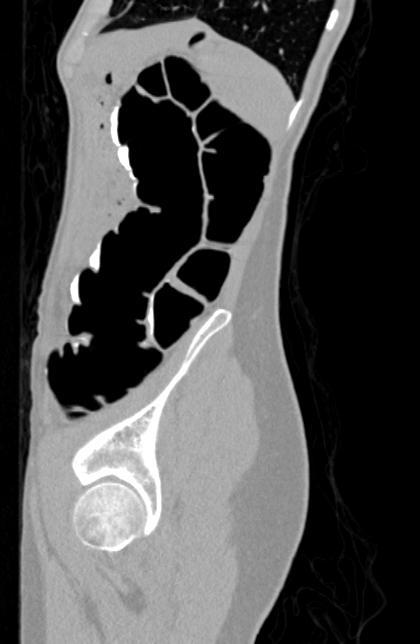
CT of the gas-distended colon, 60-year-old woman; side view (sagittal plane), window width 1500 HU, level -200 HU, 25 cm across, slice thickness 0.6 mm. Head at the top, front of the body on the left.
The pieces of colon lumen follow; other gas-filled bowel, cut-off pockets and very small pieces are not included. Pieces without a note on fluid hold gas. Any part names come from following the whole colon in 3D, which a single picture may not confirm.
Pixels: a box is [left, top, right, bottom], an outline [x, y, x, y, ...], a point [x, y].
The fluid lies against the anterior wall of the bowel, so the patient is prone (face down).
The plane lies 9 cm left of the midline. Colon lumen: 6 pieces.
1. Transverse colon near the left colic (splenic) flexure: outline [132, 87, 154, 104, 170, 100, 190, 119, 202, 189, 199, 238, 150, 292, 141, 293, 147, 298, 144, 317, 134, 320, 144, 326, 144, 337, 136, 344, 159, 351, 158, 364, 111, 402, 94, 394, 98, 409, 67, 407, 50, 385, 48, 361, 54, 351, 62, 358, 67, 343, 77, 355, 94, 337, 87, 330, 73, 335, 69, 330, 73, 306, 82, 305, 72, 297, 72, 283, 85, 269, 99, 272, 90, 265, 91, 256, 106, 234, 119, 233, 129, 212, 162, 210, 133, 190, 134, 179, 119, 160, 111, 133, 111, 115]; 4.5 cm wide; about 5% fluid, contrast-tagged, about 1210 HU, fluid at [111, 105, 138, 191], [90, 243, 101, 268] and [71, 278, 81, 302].
2. Left colic (splenic) flexure: [138, 64, 166, 96]; 1.3 cm wide.
3. Sigmoid-descending junction: outline [165, 283, 179, 293, 195, 299, 201, 304, 202, 310, 189, 319, 187, 329, 177, 339, 167, 347, 162, 347, 155, 337, 154, 301, 156, 293]; 2.2 cm wide; gas-filled; some tagged residue lies along the wall.
4. Left colic (splenic) flexure: outline [167, 57, 185, 60, 198, 75, 200, 83, 206, 85, 209, 94, 197, 108, 190, 109, 184, 103, 174, 98, 165, 68, 165, 59]; 1.8 cm wide.
5. Descending colon: outline [201, 249, 221, 251, 226, 253, 229, 258, 226, 275, 212, 300, 198, 292, 196, 288, 183, 282, 177, 275, 189, 256]; 2.4 cm wide.
6. Descending colon near the left colic (splenic) flexure: [197, 102, 269, 242]; 3.4 cm wide.